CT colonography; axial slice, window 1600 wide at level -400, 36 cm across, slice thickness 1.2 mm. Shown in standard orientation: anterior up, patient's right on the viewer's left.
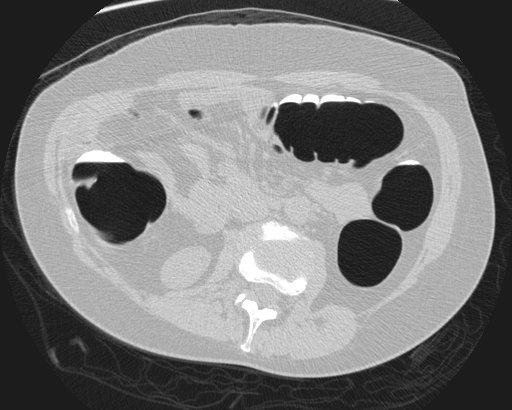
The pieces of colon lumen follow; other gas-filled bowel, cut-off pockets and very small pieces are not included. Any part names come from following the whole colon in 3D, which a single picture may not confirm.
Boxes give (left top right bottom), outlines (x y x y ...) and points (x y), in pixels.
Position: prone (lying on the front), as the fluid layers on the front side.
The slice lies about 7 cm above the top of the iliac crests. The open lumen of the colon shows in 4 places.
| Part | Side | Place | Width | Content |
| --- | --- | --- | --- | --- |
| ascending colon | on the patient's right | (73 151 165 242) | 4.5 cm | 10% of it is fluid, tagged (1300 HU), up to 10 mm deep, fluid at (77 151 123 164) |
| transverse colon | on the patient's left | (274 94 402 166) | 4.4 cm | fluid fills about 10%, contrast-tagged, about 930 HU, fluid at (274 94 366 107) |
| descending colon | on the patient's left | (338 220 401 285) | 4.2 cm | filled with gas |
| transverse colon | on the patient's left | (372 166 432 230) | 3.7 cm | gas, with bright residue at its wall |